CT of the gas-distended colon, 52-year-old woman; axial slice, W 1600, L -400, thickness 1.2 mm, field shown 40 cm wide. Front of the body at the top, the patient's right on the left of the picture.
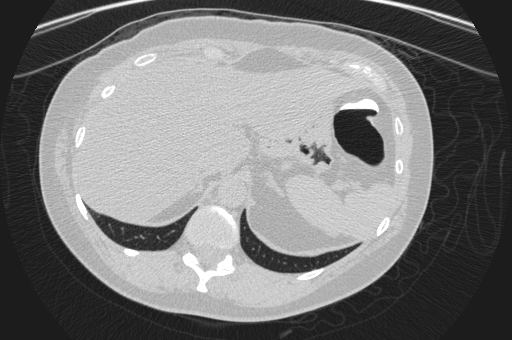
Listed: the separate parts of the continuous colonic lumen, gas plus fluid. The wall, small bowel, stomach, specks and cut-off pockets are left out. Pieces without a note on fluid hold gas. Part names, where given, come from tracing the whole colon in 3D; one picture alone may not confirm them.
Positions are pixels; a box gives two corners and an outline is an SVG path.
The fluid lies against the front wall of the bowel, so the patient is prone.
Height: about 16 cm above the top of the iliac crests. One piece of colon lumen.
1. Left colic (splenic) flexure, on the patient's left: x1=334 y1=99 x2=382 y2=164; 2.8 cm wide; fluid fills about 15%, tagged (1290 HU), up to 10 mm deep, fluid at x1=340 y1=99 x2=377 y2=111.
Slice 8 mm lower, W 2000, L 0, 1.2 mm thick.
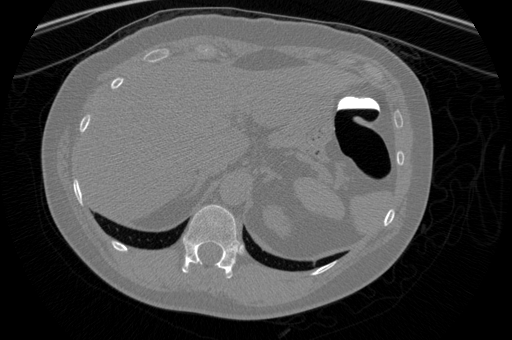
One piece of colon lumen.
1. Left colic (splenic) flexure, on the patient's left: outline M347 96L371 98L379 107L372 120L357 114L351 120L370 129L382 140L389 159V170L381 177L366 173L341 149L335 131V117L339 101Z; 2.7 cm wide; about 20% fluid, tagged bright, near 1360 HU, up to 12 mm deep, fluid at x1=337 y1=96 x2=379 y2=111.
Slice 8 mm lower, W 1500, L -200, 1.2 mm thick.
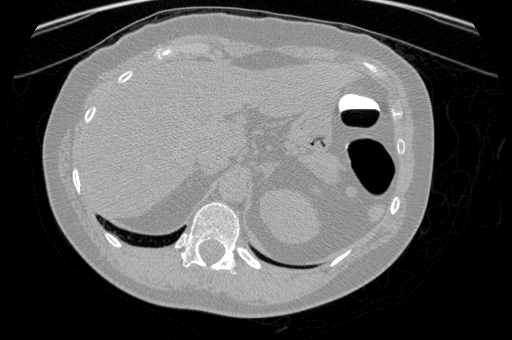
The open lumen of the colon shows in 2 places.
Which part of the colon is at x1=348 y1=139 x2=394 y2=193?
Descending colon running into the left colic (splenic) flexure, 3.0 cm wide.
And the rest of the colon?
Left colic (splenic) flexure running into the transverse colon, on the patient's left, x1=340 y1=94 x2=379 y2=126, 2.3 cm wide, about 50% fluid, contrast-tagged, about 1370 HU, up to 15 mm deep, fluid at x1=340 y1=94 x2=379 y2=112.